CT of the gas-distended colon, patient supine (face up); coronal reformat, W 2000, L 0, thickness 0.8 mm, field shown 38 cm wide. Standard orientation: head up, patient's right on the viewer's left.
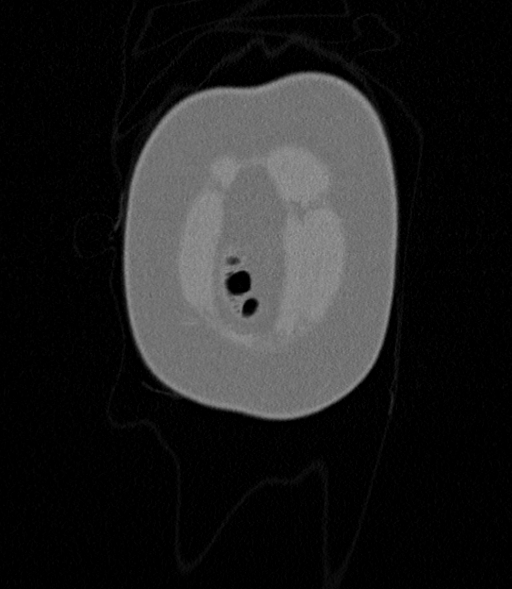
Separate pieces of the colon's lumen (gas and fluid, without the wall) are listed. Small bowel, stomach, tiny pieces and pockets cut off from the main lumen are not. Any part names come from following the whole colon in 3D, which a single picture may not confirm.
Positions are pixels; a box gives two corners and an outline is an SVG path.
The open lumen of the colon shows in 2 places.
| Part | Side | Place | Width | Content |
| --- | --- | --- | --- | --- |
| transverse colon | on the patient's right | x1=228 y1=271 x2=249 y2=293 | 1.5 cm | gas only |
| transverse colon | near the midline | x1=243 y1=299 x2=256 y2=314 | 0.8 cm | no fluid |